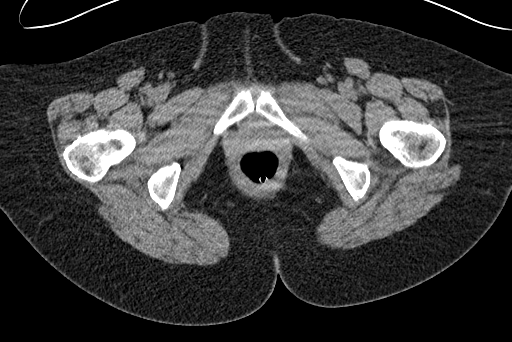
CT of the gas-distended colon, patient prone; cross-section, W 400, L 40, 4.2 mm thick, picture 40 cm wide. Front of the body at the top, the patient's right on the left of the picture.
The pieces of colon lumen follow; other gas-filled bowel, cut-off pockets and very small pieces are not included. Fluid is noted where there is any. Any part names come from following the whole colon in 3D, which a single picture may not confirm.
In pixels: boxes by their left, top, right and bottom edges, outlines as x,y pairs in turn, points as (x, y).
Height: about 18 cm below the iliac crests. One piece of colon lumen.
1. Rectum, near the midline: (l=242, t=155, r=276, b=179); 1.5 cm wide.